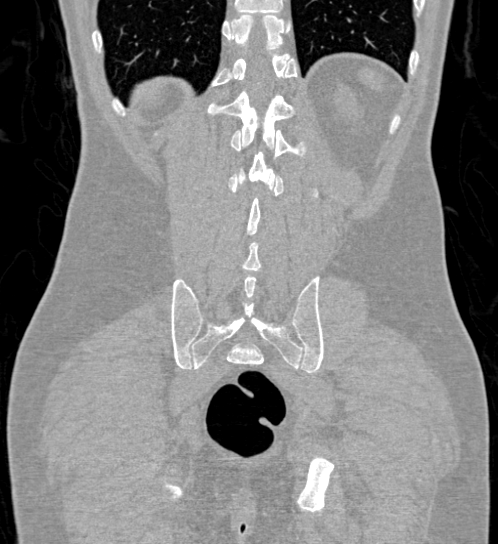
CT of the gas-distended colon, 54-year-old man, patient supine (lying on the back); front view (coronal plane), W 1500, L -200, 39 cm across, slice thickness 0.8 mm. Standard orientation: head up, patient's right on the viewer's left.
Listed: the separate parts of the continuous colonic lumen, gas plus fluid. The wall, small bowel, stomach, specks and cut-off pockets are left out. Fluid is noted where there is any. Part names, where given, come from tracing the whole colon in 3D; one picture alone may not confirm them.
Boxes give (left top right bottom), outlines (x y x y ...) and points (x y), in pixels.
Colon lumen: one piece.
1. Loop of colon, near the midline: (206 372 284 456); 4.0 cm wide.